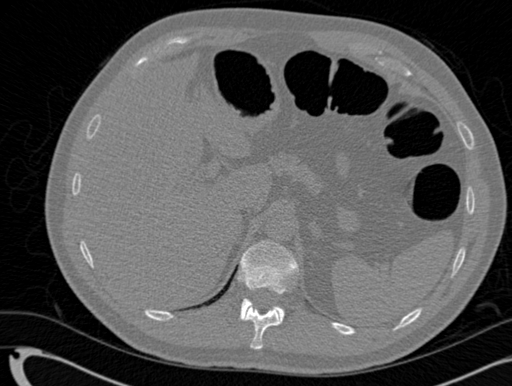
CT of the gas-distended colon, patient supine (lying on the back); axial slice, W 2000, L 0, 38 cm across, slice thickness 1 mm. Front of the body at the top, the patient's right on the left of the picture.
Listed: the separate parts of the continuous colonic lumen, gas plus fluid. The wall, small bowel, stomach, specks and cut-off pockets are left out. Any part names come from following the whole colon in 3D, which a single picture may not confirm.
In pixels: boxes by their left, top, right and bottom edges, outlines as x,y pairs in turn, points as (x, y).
Level: about 17 cm above the top of the iliac crests. Colon lumen: 3 pieces.
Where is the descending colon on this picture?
On the patient's left, (l=413, t=164, r=459, b=219), 3.4 cm wide, filled with gas.
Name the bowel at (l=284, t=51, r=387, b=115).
Transverse colon, 3.3 cm wide, no fluid.
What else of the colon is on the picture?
Transverse colon near the splenic flexure, on the patient's left, (l=385, t=112, r=442, b=157), 2.8 cm wide, gas only.
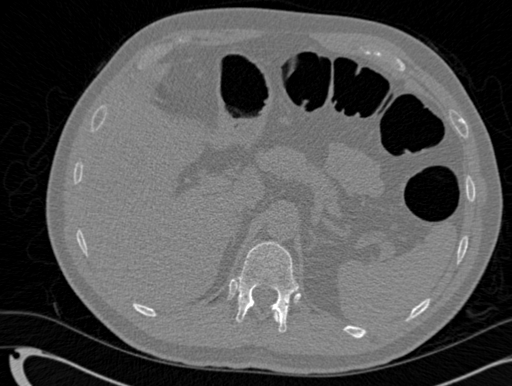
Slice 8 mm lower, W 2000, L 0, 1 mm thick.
4 separate pieces of colon lumen.
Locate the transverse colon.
On the patient's left, (l=285, t=52, r=330, b=110), 2.7 cm wide, gas-filled, no fluid; on the patient's left, (l=332, t=58, r=388, b=116), 2.8 cm wide, gas only; on the patient's left, (l=380, t=95, r=443, b=154), 3.5 cm wide, no fluid.
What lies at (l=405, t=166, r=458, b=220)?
Descending colon near the splenic flexure, 3.8 cm wide, filled with gas.
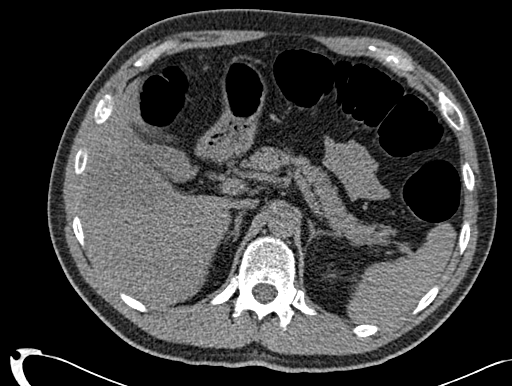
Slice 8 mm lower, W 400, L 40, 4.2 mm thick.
The open lumen of the colon shows in 6 places.
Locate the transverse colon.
On the patient's left, (l=275, t=51, r=332, b=105), 3.1 cm wide, no fluid; on the patient's left, outline (341,65,349,68,343,81,345,87,351,81,354,67,361,65,367,68,367,74,372,70,383,74,388,79,387,87,394,82,401,89,400,95,375,124,366,121,367,115,360,119,354,116,353,113,358,107,356,104,349,111,344,109,344,99,339,98,340,89,337,80,337,68), 2.7 cm wide, gas-filled, no fluid; on the patient's left, (l=379, t=96, r=440, b=155), 3.3 cm wide, gas only.
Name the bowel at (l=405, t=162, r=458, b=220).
Descending colon, 3.6 cm wide, gas-filled, no fluid.
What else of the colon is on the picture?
Right colic (hepatic) flexure, on the patient's right, (l=142, t=77, r=180, b=123), 2.6 cm wide, gas only.
Right colic (hepatic) flexure, on the patient's right, (l=166, t=70, r=183, b=86), 0.8 cm wide, filled with gas.